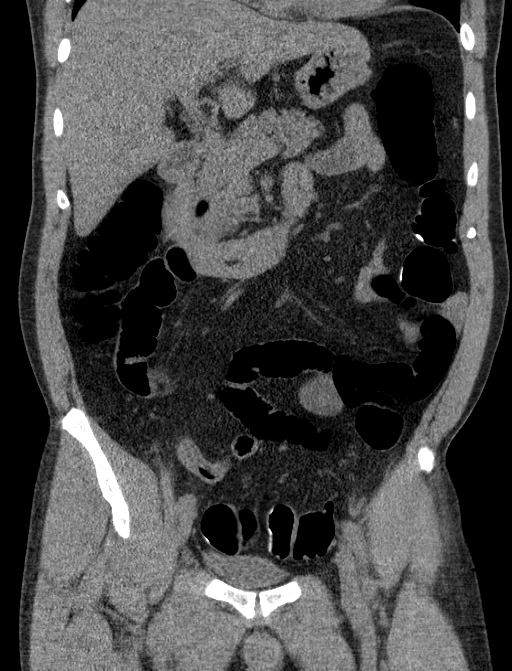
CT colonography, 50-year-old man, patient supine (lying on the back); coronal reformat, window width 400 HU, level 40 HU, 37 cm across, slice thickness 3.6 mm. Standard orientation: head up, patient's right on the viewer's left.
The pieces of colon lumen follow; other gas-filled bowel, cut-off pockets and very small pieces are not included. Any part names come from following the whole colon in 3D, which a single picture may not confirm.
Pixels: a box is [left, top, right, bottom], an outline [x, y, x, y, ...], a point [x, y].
The open lumen of the colon shows in 11 places.
1. Ascending colon, on the patient's right: outline [78, 270, 83, 270, 90, 275, 99, 276, 103, 278, 106, 282, 103, 286, 98, 287, 84, 285, 82, 286, 78, 282]; 0.9 cm wide; filled with gas.
2. Ascending colon, on the patient's right: outline [84, 301, 99, 302, 101, 303, 98, 306, 100, 309, 113, 308, 116, 317, 111, 319, 108, 323, 112, 328, 106, 332, 100, 332, 98, 334, 93, 332, 90, 333, 88, 330, 94, 325, 94, 323, 83, 320, 79, 312, 80, 303]; 1.5 cm wide; gas-filled, no fluid.
3. Ascending colon near the right colic (hepatic) flexure, on the patient's right: outline [141, 182, 153, 185, 158, 194, 157, 231, 150, 231, 154, 237, 150, 248, 139, 247, 145, 254, 143, 261, 138, 264, 131, 259, 131, 272, 119, 278, 83, 265, 80, 261, 83, 253, 97, 256, 90, 243, 97, 236, 105, 237, 100, 230, 105, 221, 114, 220, 110, 216, 116, 207, 123, 204, 136, 206, 125, 196, 133, 185]; 2.8 cm wide; gas only.
4. Sigmoid colon, on the patient's right: [202, 507, 235, 553]; 2.1 cm wide; gas only.
5. Sigmoid colon, near the midline: [270, 507, 291, 555]; 1.5 cm wide; gas, with bright residue at its wall.
6. Sigmoid colon, on the patient's left: [295, 513, 332, 557]; 2.3 cm wide; no fluid.
7. Sigmoid-descending junction, on the patient's left: [357, 414, 401, 447]; 2.2 cm wide; gas only.
8. Descending colon running into the splenic flexure, on the patient's left: [372, 66, 435, 180]; 3.8 cm wide; no fluid.
9. Descending colon, on the patient's left: [403, 247, 450, 300]; 3.2 cm wide; gas-filled, no fluid.
10. Descending colon, on the patient's left: outline [441, 194, 446, 194, 446, 197, 440, 198, 440, 201, 452, 204, 450, 209, 454, 216, 452, 236, 445, 243, 453, 243, 453, 251, 447, 250, 443, 244, 429, 243, 421, 233, 415, 230, 419, 225, 417, 217, 421, 219, 424, 214, 426, 200, 436, 198]; 2.4 cm wide; gas only.
11. Descending colon, on the patient's left: [422, 182, 442, 194]; 0.8 cm wide; filled with gas.